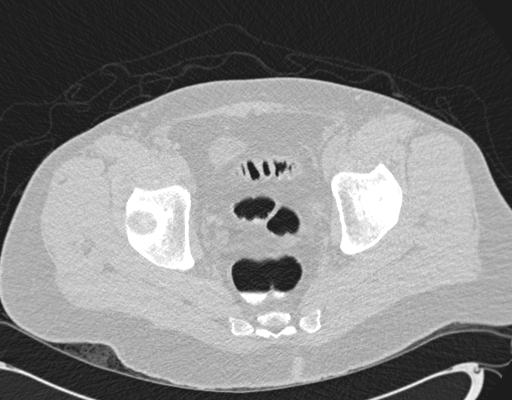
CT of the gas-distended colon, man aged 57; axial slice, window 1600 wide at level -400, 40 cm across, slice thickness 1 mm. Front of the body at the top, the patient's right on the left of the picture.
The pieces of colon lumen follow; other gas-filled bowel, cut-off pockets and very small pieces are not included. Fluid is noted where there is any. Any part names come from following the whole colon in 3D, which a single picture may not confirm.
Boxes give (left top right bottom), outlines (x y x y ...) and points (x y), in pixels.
Patient supine (face up): fluid settles along the posterior wall.
Level: about 13 cm below the top of the iliac crests. Colon lumen: 4 pieces.
Loop of colon, near the midline, at (232 257 301 303): 2.9 cm wide, 20% of it is fluid, tagged bright, near 400 HU, up to 11 mm deep, fluid at (239 290 286 303). Loop of colon, near the midline, at (234 198 274 218): 1.3 cm wide. Loop of colon, near the midline, at (248 162 258 178): 0.6 cm wide. Loop of colon, near the midline, at (267 208 298 233): 1.6 cm wide.
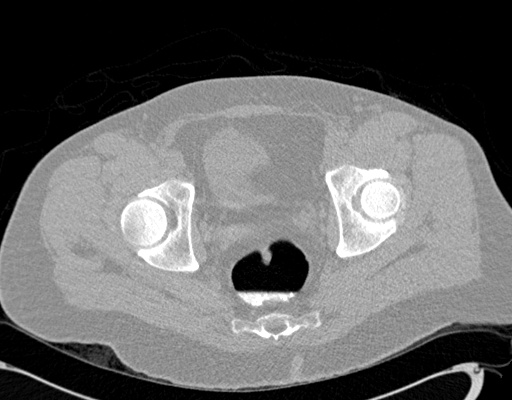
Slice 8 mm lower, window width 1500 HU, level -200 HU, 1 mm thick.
One piece of colon lumen.
Loop of colon, near the midline, at (232 242 307 305): 3.2 cm wide, 20% of it is fluid, tagged (490 HU), up to 12 mm deep, fluid at (237 290 296 305).
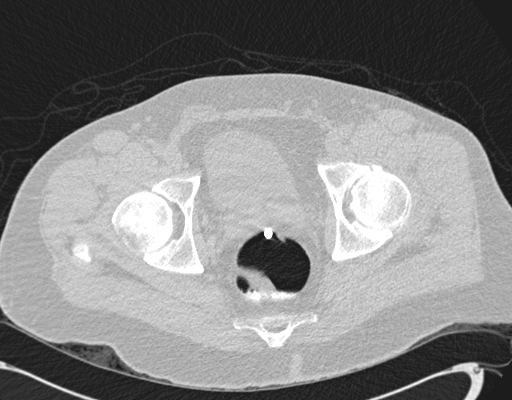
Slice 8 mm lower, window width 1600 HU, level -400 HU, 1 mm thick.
2 separate pieces of colon lumen.
Loop of colon, near the midline, at (237 278 247 291): 0.6 cm wide. Loop of colon, near the midline, at outline (261 232 265 240 274 241 274 233 281 243 285 243 286 239 295 242 307 256 308 274 294 296 276 297 275 292 279 289 264 270 238 263 244 244): 3.4 cm wide, fluid fills about 5%, contrast-tagged, about 340 HU, up to 6 mm deep, fluid at (275 290 297 297).